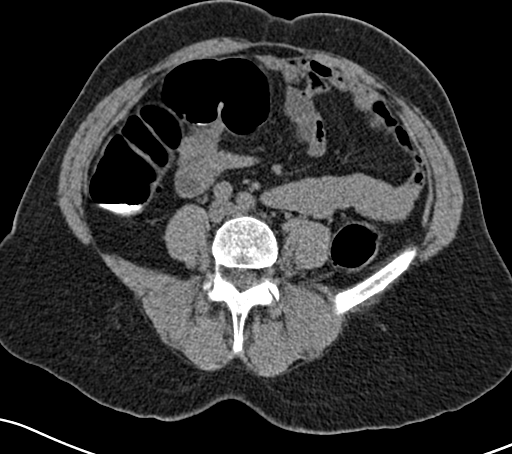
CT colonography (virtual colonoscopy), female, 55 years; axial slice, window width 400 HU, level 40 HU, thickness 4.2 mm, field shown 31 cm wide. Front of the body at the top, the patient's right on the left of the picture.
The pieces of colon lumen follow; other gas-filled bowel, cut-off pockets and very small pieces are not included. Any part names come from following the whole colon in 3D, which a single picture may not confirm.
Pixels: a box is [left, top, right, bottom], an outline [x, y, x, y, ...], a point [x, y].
Position: supine, as the fluid layers on the posterior side.
The slice lies at the iliac crests. The open lumen of the colon shows in 5 places.
1. Ascending colon near the hepatic flexure, on the patient's right: outline [116, 137, 154, 176, 144, 185, 147, 195, 143, 203, 123, 211, 101, 206, 91, 192, 99, 165]; 3.1 cm wide; fluid fills about 10%, tagged (590 HU), up to 7 mm deep, fluid at [99, 200, 143, 211].
2. Upper cecum or lowest ascending colon, on the patient's right: outline [135, 117, 150, 137, 163, 150, 165, 154, 164, 161, 160, 162, 156, 160, 147, 150, 141, 147, 124, 132, 124, 129, 129, 121]; 1.1 cm wide; no fluid.
3. Cecum near the ascending colon, on the patient's right: outline [145, 109, 155, 110, 171, 120, 178, 132, 178, 138, 175, 146, 171, 146, 155, 127, 143, 116, 142, 112]; 1.1 cm wide; no fluid.
4. Transverse colon, near the midline: [166, 60, 267, 130]; 3.1 cm wide; filled with gas.
5. Junction of the sigmoid and descending colon, on the patient's left: [333, 226, 373, 265]; 2.2 cm wide; no fluid.